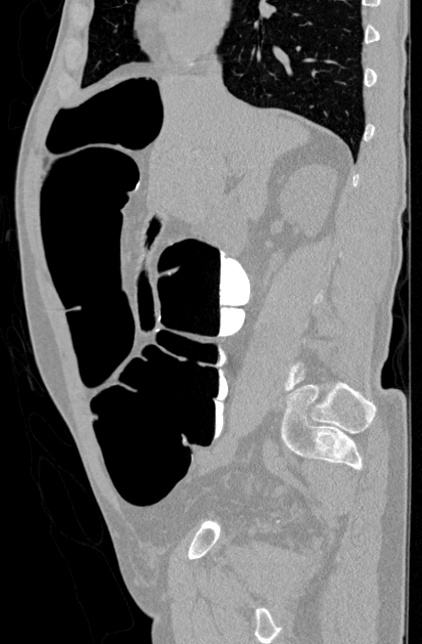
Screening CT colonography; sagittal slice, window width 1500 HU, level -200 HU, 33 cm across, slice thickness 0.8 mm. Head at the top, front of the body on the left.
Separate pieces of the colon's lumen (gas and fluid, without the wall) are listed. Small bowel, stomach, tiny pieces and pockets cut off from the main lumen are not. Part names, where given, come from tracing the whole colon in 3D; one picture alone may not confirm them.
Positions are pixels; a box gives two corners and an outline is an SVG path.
The fluid lies against the back wall of the bowel, so the patient is supine (face up).
The plane lies 5 cm right of the midline. 4 separate pieces of colon lumen.
1. Colonic loop: x1=40 y1=147 x2=138 y2=386; 6.3 cm wide; gas only.
2. Colonic loop: x1=46 y1=78 x2=162 y2=153; 5.0 cm wide; gas-filled, no fluid.
3. Colonic loop: outline M162 330L216 346L224 357L221 362H195L202 368L221 370L227 392L221 400L219 434L202 445L189 442L181 432V443L189 447L192 467L161 499L136 505L121 496L110 476L93 426L99 416L90 404L112 386L138 391L119 378L132 359L148 360L142 354L148 345L179 361L189 359L157 342V334Z; 6.4 cm wide; about 5% fluid, contrast-tagged, about 800 HU, fluid at x1=217 y1=350 x2=224 y2=362 and x1=212 y1=370 x2=227 y2=437.
4. Colonic loop: x1=158 y1=239 x2=250 y2=335; 6.0 cm wide; about 30% fluid, tagged (830 HU), up to 27 mm deep, fluid at x1=217 y1=250 x2=250 y2=335.